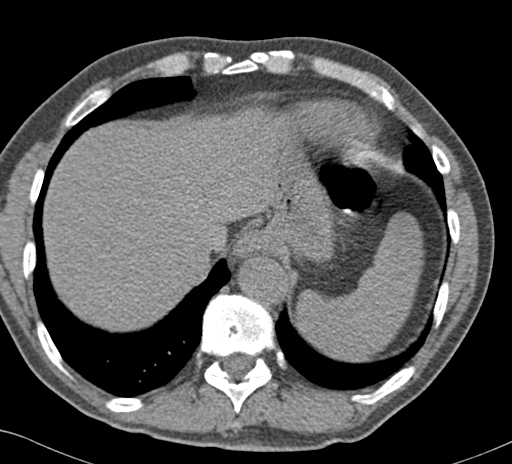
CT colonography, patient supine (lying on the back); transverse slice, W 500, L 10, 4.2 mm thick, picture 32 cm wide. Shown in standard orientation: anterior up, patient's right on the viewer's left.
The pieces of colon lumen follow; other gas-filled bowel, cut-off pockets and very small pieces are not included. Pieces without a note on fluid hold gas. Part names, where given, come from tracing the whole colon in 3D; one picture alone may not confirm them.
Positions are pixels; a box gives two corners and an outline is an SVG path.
The slice lies about 21 cm above the top of the iliac crests. Colon lumen: one piece.
1. Loop of colon, on the patient's left: x1=333 y1=171 x2=369 y2=208; 1.7 cm wide; gas, with bright residue at its wall.
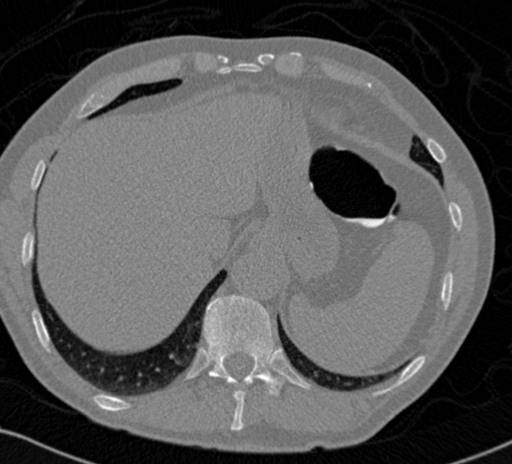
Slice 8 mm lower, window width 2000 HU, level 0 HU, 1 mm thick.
Colon lumen: one piece.
1. Loop of colon, on the patient's left: x1=310 y1=149 x2=394 y2=226; 3.6 cm wide; fluid fills about 10%, tagged (640 HU), up to 8 mm deep, fluid at x1=344 y1=214 x2=393 y2=226.
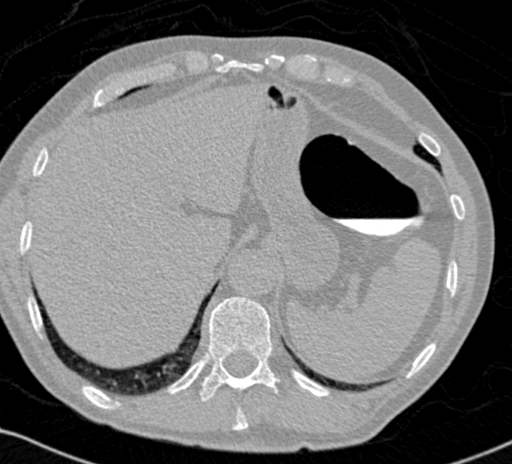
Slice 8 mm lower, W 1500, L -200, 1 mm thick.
One piece of colon lumen.
1. Loop of colon, on the patient's left: outline M324 135L341 137L411 189L417 202L415 216L421 217L420 223L407 225L392 235L374 236L336 221L313 204L302 184L300 160L308 144Z; 4.5 cm wide; about 15% fluid, tagged bright, near 740 HU, up to 14 mm deep, fluid at x1=335 y1=215 x2=421 y2=236.